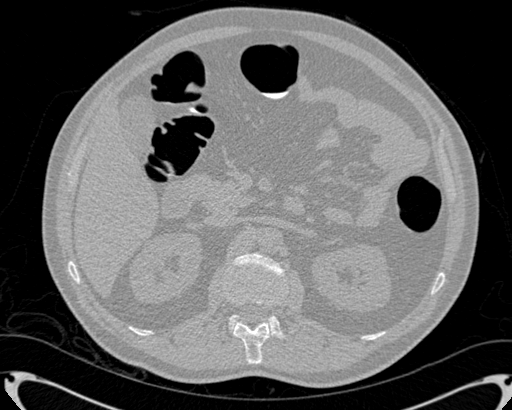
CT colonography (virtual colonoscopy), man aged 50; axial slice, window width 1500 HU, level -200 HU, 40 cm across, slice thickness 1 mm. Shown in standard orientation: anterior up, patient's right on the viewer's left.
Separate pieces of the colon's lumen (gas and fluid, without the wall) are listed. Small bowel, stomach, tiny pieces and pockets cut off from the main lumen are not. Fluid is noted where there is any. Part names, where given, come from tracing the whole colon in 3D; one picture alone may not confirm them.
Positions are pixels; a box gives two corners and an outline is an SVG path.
The fluid lies against the posterior wall of the bowel, so the patient is supine.
Level: about 13 cm above the iliac crests. Colon lumen: 5 pieces.
1. Ascending colon near the right colic (hepatic) flexure, on the patient's right: x1=146 y1=165 x2=165 y2=181; 0.7 cm wide.
2. Right colic (hepatic) flexure running into the ascending colon, on the patient's right: outline M186 116L206 117L213 124L209 137L197 131L193 132L197 138L205 142L203 146L199 144L197 146L198 153L193 162L181 174H176L173 164L166 159L157 158L165 170L150 163L149 156L155 154L152 138L156 128H159L160 133L164 135L168 131L165 123L174 126L176 122L173 119Z; 2.8 cm wide.
3. Transverse colon running into the right colic (hepatic) flexure, on the patient's right: x1=152 y1=52 x2=204 y2=102; 2.3 cm wide.
4. Transverse colon, near the midline: x1=241 y1=45 x2=297 y2=97; 3.6 cm wide; 5% of it is fluid, tagged (760 HU), up to 6 mm deep, fluid at x1=262 y1=90 x2=286 y2=97.
5. Descending colon, on the patient's left: x1=398 y1=177 x2=440 y2=231; 3.1 cm wide.